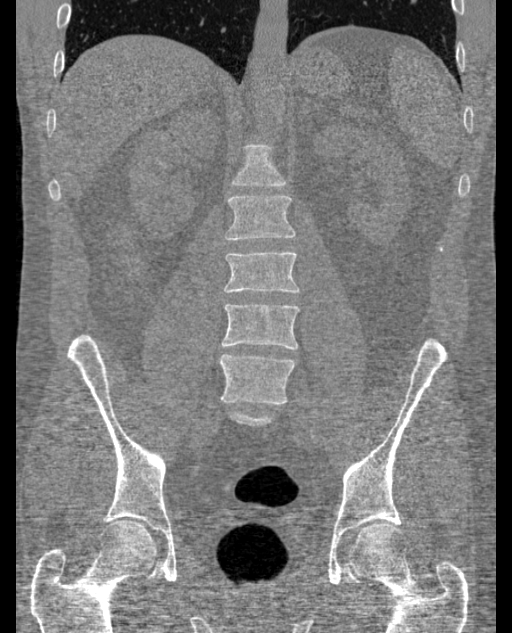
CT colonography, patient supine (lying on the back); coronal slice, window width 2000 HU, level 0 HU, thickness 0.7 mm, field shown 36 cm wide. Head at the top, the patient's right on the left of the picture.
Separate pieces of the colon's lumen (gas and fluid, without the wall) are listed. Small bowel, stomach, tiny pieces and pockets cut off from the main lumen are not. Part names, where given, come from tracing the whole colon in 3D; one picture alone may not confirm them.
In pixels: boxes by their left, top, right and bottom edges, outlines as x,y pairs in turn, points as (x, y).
2 separate pieces of colon lumen.
1. Rectum, near the midline: (l=217, t=524, r=286, b=580); 3.8 cm wide; gas, with bright residue at its wall.
2. Sigmoid colon near the rectum, near the midline: (l=235, t=467, r=297, b=506); 2.6 cm wide; gas-filled, no fluid.